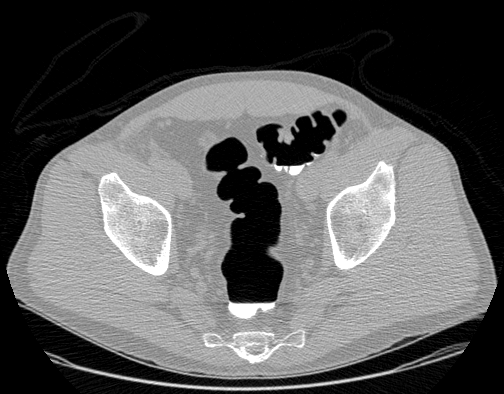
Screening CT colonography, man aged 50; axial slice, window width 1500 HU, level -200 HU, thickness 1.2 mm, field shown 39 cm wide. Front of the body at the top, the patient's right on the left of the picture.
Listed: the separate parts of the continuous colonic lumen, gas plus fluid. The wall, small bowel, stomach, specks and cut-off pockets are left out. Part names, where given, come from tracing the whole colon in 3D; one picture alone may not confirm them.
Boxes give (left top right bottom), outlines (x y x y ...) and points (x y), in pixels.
The fluid lies against the back wall of the bowel, so the patient is supine (lying on the back).
Level: about 13 cm below the iliac crests. 3 separate pieces of colon lumen.
Colon, near the midline, at outline (228 138 236 139 246 151 246 159 236 168 256 168 260 173 256 182 274 186 280 206 277 238 264 249 282 267 276 298 271 308 258 309 248 318 230 311 228 281 222 271 226 254 232 249 232 223 246 215 230 208 232 197 222 199 217 192 228 172 207 167 210 149): 4.1 cm wide, fluid fills about 10%, tagged bright, near 990 HU, up to 15 mm deep, fluid at (229 300 274 318). Colon, on the patient's left, at outline (318 111 328 118 334 129 329 139 324 138 321 141 323 151 311 151 311 163 296 174 276 169 272 164 277 163 277 157 274 155 271 162 269 161 264 142 258 141 258 129 269 124 278 125 280 126 276 128 276 140 280 144 283 142 290 145 295 139 291 128 297 133 300 131 296 121 308 117 314 128 317 122 313 114): 2.2 cm wide, fluid fills about 10%, tagged bright, near 980 HU, fluid at (272 162 310 174). Colon, on the patient's left, at (333 110 345 125): 0.8 cm wide, gas only.
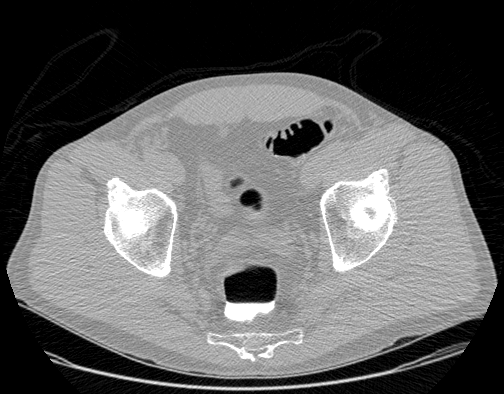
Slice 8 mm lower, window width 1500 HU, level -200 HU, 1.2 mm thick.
3 separate pieces of colon lumen.
Colon, near the midline, at (225 268 275 321): 3.4 cm wide, about 40% fluid, tagged (960 HU), up to 18 mm deep, fluid at (226 299 274 321). Colon, near the midline, at (241 191 259 204): 0.9 cm wide, filled with gas. Colon, on the patient's left, at outline (304 120 310 120 318 126 323 136 322 139 305 152 303 151 294 154 294 156 275 153 274 140 278 136 279 131 279 138 286 140 288 138 286 130 292 136 295 133 291 126 295 124 298 129 301 129 303 127 301 122): 1.7 cm wide, filled with gas.
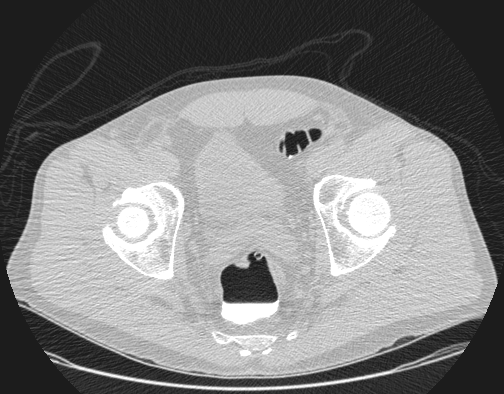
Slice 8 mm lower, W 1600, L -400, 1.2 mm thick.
The open lumen of the colon shows in 3 places.
Rectum, near the midline, at (221 254 277 324): 4.0 cm wide, 35% of it is fluid, tagged bright, near 960 HU, up to 20 mm deep, fluid at (223 299 277 324). Colon, on the patient's left, at (285 131 307 154): 0.9 cm wide, gas-filled, no fluid. Colon, on the patient's left, at (310 129 320 140): 0.7 cm wide, filled with gas.